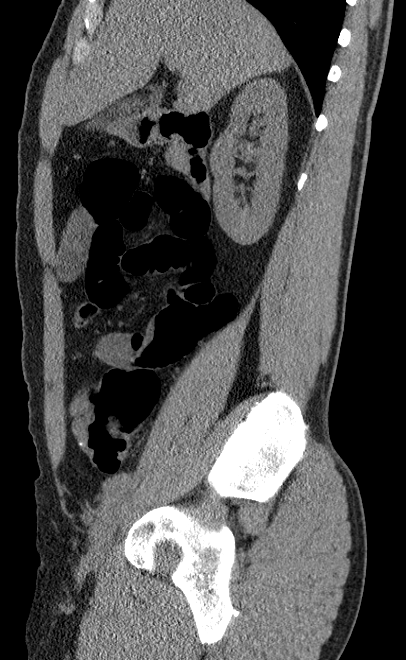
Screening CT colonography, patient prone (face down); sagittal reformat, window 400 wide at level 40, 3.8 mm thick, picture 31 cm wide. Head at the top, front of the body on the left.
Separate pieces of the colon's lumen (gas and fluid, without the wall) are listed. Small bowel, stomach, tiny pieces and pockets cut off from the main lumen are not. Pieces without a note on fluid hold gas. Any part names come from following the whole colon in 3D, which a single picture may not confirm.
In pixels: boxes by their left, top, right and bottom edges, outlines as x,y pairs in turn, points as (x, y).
The plane lies 6 cm right of the midline. 2 separate pieces of colon lumen.
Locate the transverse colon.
(l=82, t=160, r=136, b=218), 2.7 cm wide.
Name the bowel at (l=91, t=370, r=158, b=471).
Cecum, 3.3 cm wide.